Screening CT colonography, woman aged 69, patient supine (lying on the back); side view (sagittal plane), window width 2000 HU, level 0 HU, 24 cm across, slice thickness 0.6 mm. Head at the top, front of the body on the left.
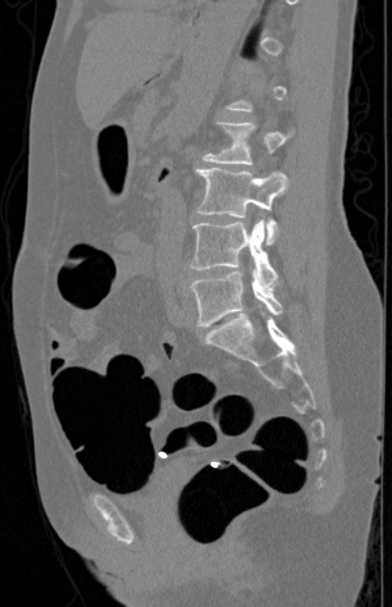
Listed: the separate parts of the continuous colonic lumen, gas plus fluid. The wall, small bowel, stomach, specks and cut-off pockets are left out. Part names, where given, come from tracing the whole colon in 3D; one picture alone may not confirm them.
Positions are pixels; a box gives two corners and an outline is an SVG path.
The plane lies 1 cm left of the midline. The open lumen of the colon shows in 7 places.
Cecum at x1=53 y1=355 x2=159 y2=493: 4.8 cm wide, no fluid. Transverse colon at x1=58 y1=245 x2=115 y2=308: 2.5 cm wide, filled with gas. Sigmoid colon at outline M201 421L210 425L215 433V441L210 445H201L191 434L188 433L183 446L171 452L162 450L173 430L187 428L188 426L200 423Z: 1.3 cm wide, gas-filled, no fluid. Sigmoid colon at x1=173 y1=374 x2=214 y2=409: 2.1 cm wide, gas only. Rectum at outline M208 465L219 470L235 466L265 490L267 497L260 504L233 516L219 537L202 542L182 523L179 503L186 485Z: 3.5 cm wide, filled with gas. Sigmoid colon at x1=215 y1=396 x2=252 y2=434: 2.0 cm wide, filled with gas. Rectum near the sigmoid colon at outline M276 417L294 421L305 438V459L296 457L293 460L304 469V481L293 492H282L270 486L237 457L242 452L264 450L253 442L262 426Z: 2.6 cm wide, filled with gas.